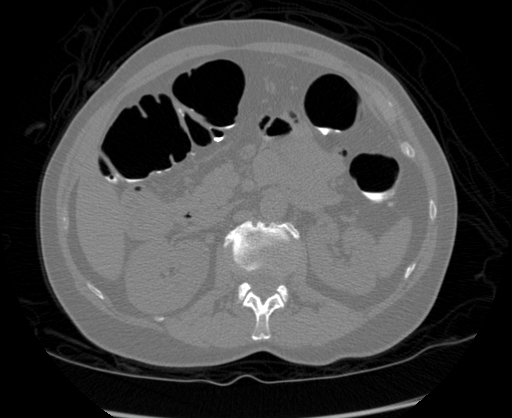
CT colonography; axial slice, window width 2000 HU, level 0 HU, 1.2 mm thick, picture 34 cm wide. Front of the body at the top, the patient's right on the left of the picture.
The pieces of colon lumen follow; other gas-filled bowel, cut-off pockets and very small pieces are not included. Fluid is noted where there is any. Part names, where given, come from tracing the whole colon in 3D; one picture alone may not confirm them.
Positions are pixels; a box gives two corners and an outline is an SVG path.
Patient supine (lying on the back): fluid settles along the back wall.
Height: about 8 cm above the iliac crests. Colon lumen: 5 pieces.
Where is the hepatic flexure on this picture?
Hepatic flexure running into the ascending colon, on the patient's right, outline M147 95L159 104L160 95L170 100L178 124L189 140V150L178 161L170 153V166L153 169L140 181L113 180L120 172L102 149L103 142L124 109L135 106L143 118L148 117L140 104Z, 3.8 cm wide, a little fluid, tagged (320 HU), up to 7 mm deep, fluid at x1=112 y1=173 x2=142 y2=182; on the patient's right, x1=173 y1=60 x2=244 y2=125, 3.5 cm wide, gas, with bright residue at its wall; on the patient's right, outline M186 114L208 132L210 138L209 142H207L204 145H201L193 139L185 120Z, 1.1 cm wide.
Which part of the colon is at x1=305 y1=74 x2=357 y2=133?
Transverse colon, 3.4 cm wide, 5% of it is fluid, tagged bright, near 860 HU, up to 5 mm deep, fluid at x1=317 y1=126 x2=339 y2=133.
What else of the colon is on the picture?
Descending colon, on the patient's left, x1=350 y1=154 x2=398 y2=201, 2.6 cm wide, 15% of it is fluid, tagged bright, near 810 HU, up to 10 mm deep, fluid at x1=362 y1=187 x2=393 y2=201.